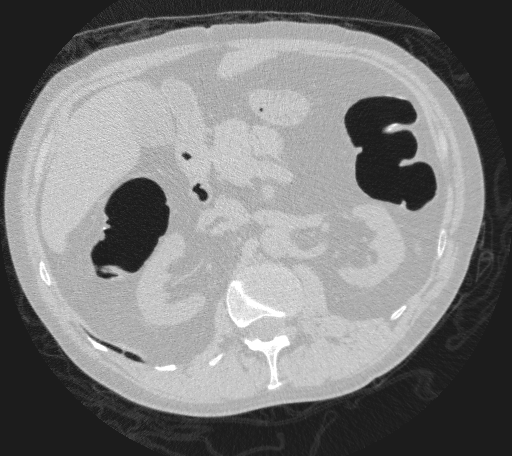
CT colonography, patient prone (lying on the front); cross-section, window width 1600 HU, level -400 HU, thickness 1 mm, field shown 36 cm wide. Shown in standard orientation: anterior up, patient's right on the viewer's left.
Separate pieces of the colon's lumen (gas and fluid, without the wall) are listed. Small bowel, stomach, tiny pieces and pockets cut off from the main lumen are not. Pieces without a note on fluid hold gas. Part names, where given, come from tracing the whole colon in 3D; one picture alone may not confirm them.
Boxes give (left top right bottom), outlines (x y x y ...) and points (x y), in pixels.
The slice lies about 11 cm above the top of the iliac crests. 2 separate pieces of colon lumen.
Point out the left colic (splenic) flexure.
On the patient's left, outline (375 97 404 100 415 112 413 121 391 122 381 132 409 132 416 143 415 152 397 165 424 163 433 173 434 193 416 209 408 208 404 199 396 203 372 197 356 178 357 156 363 147 352 141 345 117 359 101), 3.0 cm wide.
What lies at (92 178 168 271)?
Hepatic flexure, 4.1 cm wide.